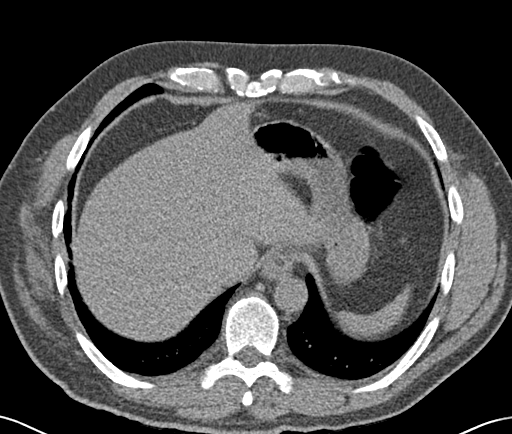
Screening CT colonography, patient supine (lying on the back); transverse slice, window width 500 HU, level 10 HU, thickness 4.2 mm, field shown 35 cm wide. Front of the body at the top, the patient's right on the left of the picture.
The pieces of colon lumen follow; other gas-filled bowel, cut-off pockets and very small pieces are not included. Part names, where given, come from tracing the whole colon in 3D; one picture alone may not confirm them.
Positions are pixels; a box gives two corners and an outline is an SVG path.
The slice lies about 23 cm above the iliac crests. Colon lumen: one piece.
1. Splenic flexure, on the patient's left: x1=352 y1=157 x2=393 y2=214; 2.3 cm wide; no fluid.